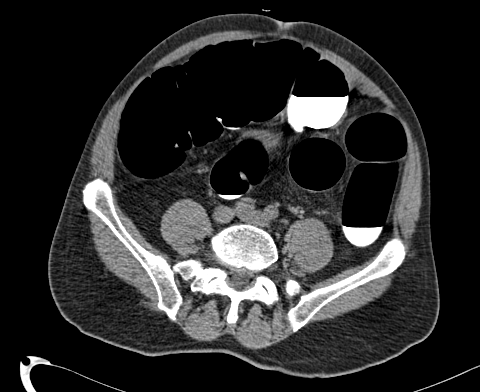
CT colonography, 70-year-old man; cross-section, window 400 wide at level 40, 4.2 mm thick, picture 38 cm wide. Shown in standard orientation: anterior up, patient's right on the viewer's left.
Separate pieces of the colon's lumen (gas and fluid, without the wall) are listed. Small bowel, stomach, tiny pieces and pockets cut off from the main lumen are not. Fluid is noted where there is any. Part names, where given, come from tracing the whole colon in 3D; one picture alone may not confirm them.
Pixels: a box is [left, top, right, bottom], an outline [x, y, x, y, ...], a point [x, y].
Patient supine (face up): fluid settles along the posterior wall.
Level: about 2 cm below the iliac crests. 6 separate pieces of colon lumen.
Loop of colon, across the midline, at outline [283, 40, 298, 44, 300, 53, 284, 103, 274, 114, 258, 120, 251, 118, 241, 125, 226, 125, 224, 118, 216, 114, 213, 117, 221, 127, 220, 132, 200, 144, 194, 143, 188, 128, 190, 145, 183, 147, 175, 140, 171, 146, 182, 152, 182, 160, 160, 174, 141, 176, 126, 164, 119, 149, 123, 114, 145, 80, 152, 80, 153, 74, 170, 68, 179, 91, 176, 68, 180, 67, 188, 77, 185, 65, 207, 47, 250, 42, 255, 49, 256, 45]: 5.9 cm wide. Loop of colon, near the midline, at outline [245, 146, 258, 149, 264, 158, 264, 169, 260, 177, 253, 181, 241, 167, 237, 166, 238, 177, 246, 185, 246, 188, 237, 197, 222, 197, 211, 183, 213, 170, 220, 161, 231, 158, 236, 151]: 2.1 cm wide, about 5% fluid, tagged bright, near 950 HU, up to 4 mm deep, fluid at [221, 194, 239, 198]. Loop of colon, on the patient's left, at [290, 139, 343, 188]: 3.9 cm wide. Loop of colon, on the patient's left, at [293, 50, 347, 127]: 4.1 cm wide, about 50% fluid, tagged bright, near 1260 HU, up to 27 mm deep, fluid at [293, 94, 346, 127]. Loop of colon, on the patient's left, at [343, 164, 395, 244]: 3.4 cm wide, about 15% fluid, tagged (1040 HU), up to 16 mm deep, fluid at [344, 225, 380, 244]. Loop of colon, on the patient's left, at [347, 114, 405, 159]: 3.5 cm wide.